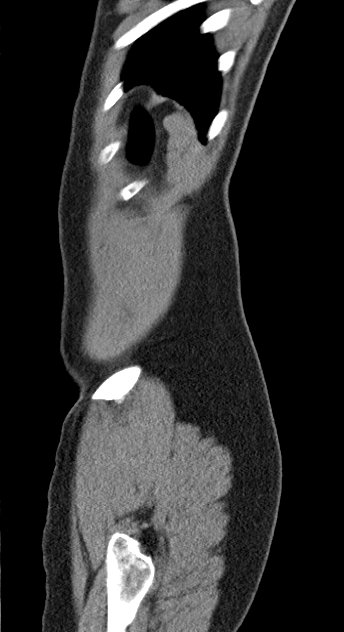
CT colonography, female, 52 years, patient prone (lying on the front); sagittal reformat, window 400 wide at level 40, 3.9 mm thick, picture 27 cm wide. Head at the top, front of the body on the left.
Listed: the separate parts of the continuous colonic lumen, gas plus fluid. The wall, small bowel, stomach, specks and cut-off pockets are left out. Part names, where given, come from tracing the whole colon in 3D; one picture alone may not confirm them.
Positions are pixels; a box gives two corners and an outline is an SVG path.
The plane lies 13 cm left of the midline. Colon lumen: one piece.
1. Descending colon near the splenic flexure: x1=132 y1=119 x2=150 y2=156; 1.4 cm wide; gas only.